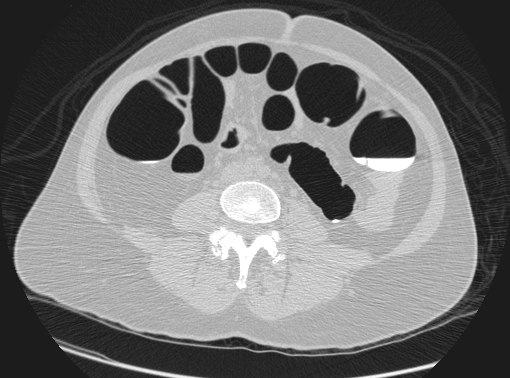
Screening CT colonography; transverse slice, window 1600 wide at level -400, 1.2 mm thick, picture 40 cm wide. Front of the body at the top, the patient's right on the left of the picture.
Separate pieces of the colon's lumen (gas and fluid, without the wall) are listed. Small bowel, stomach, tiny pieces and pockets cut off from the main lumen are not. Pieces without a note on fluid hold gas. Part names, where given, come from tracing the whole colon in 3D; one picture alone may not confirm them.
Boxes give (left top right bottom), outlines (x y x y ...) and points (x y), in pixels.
Patient supine (face up): fluid settles along the posterior wall.
Level: about 1 cm above the iliac crests. The open lumen of the colon shows in 4 places.
Colonic loop, on the patient's right, at (107 81 183 163): 5.2 cm wide. Colonic loop, on the patient's left, at outline (299 143 322 151 339 177 339 184 342 187 348 186 352 191 354 199 351 210 338 221 327 217 291 175 290 153 281 162 271 156 272 150 277 146): 3.0 cm wide. Colonic loop, on the patient's left, at (296 63 364 126): 4.0 cm wide. Colonic loop, on the patient's left, at (350 112 414 170): 4.1 cm wide, fluid fills about 20%, tagged bright, near 1090 HU, up to 12 mm deep, fluid at (354 156 412 170).